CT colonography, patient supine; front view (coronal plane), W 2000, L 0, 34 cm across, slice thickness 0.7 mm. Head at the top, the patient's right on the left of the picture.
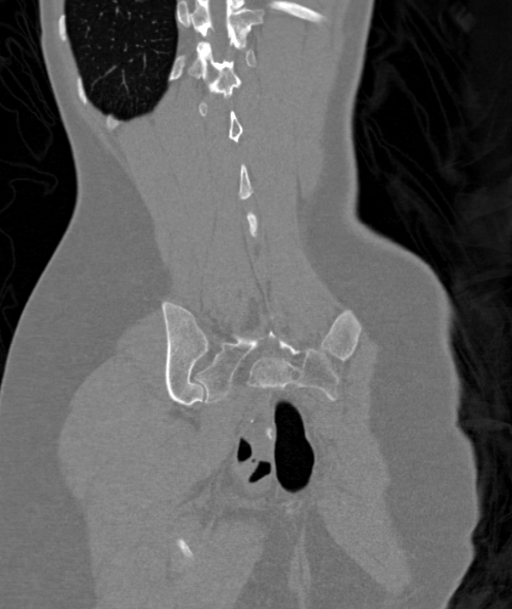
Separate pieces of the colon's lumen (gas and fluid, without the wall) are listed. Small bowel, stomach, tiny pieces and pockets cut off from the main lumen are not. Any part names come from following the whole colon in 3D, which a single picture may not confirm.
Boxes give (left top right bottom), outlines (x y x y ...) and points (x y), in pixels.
The open lumen of the colon shows in one place.
| Part | Place | Width | Content |
| --- | --- | --- | --- |
| rectum near the sigmoid colon | (275 404 313 490) | 2.5 cm | gas only |